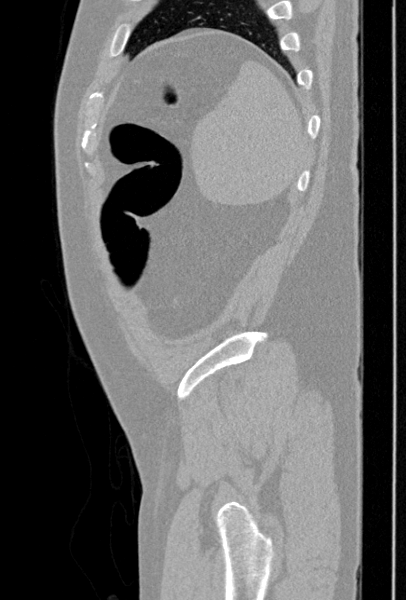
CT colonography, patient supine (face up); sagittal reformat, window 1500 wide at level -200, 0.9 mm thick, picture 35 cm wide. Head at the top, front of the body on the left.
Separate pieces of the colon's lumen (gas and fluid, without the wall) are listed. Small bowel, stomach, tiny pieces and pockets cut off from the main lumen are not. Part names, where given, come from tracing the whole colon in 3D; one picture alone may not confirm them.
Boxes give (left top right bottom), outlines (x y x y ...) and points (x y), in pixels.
The plane lies 14 cm left of the midline. One piece of colon lumen.
1. Descending colon: outline (124 124 151 130 171 143 181 163 177 187 162 206 146 215 122 211 148 234 144 265 130 285 122 281 111 262 102 235 102 209 121 178 133 170 160 164 153 159 125 163 113 154 110 134); 3.9 cm wide; no fluid.